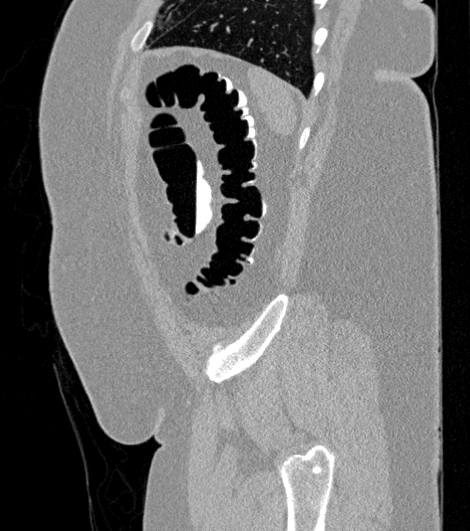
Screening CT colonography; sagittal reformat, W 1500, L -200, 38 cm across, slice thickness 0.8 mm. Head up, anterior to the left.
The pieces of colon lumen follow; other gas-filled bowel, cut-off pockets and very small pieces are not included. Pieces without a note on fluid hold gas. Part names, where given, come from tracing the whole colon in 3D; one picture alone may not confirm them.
Pixels: a box is [left, top, right, bottom], an outline [x, y, x, y, ...], a point [x, y].
The fluid lies against the back wall of the bowel, so the patient is supine (face up).
The plane lies 12 cm left of the midline. Colon lumen: 3 pieces.
1. Colon: outline [190, 65, 200, 77, 215, 73, 217, 82, 231, 80, 226, 94, 234, 89, 244, 94, 254, 135, 242, 139, 257, 143, 250, 168, 254, 182, 240, 187, 255, 187, 266, 205, 263, 216, 242, 216, 262, 225, 259, 234, 239, 238, 253, 246, 248, 255, 239, 254, 244, 260, 235, 259, 242, 268, 210, 286, 197, 277, 207, 279, 201, 270, 219, 251, 223, 206, 240, 201, 221, 190, 223, 175, 232, 173, 218, 159, 226, 144, 215, 140, 212, 122, 204, 117, 203, 92, 189, 107, 180, 105, 175, 91, 170, 105, 160, 96, 160, 106, 154, 106, 146, 95, 158, 78]; 3.1 cm wide; 5% of it is fluid, tagged bright, near 810 HU, fluid at [225, 80, 232, 90], [233, 91, 254, 136], [252, 139, 257, 144] and [260, 196, 266, 215].
2. Colon: outline [165, 113, 176, 122, 166, 126, 178, 127, 183, 133, 184, 140, 177, 144, 186, 144, 196, 152, 195, 156, 202, 163, 201, 175, 211, 189, 211, 219, 199, 236, 189, 237, 180, 231, 175, 221, 178, 217, 173, 211, 174, 205, 168, 199, 169, 185, 160, 174, 153, 155, 170, 146, 152, 146, 149, 137, 161, 127, 152, 127, 153, 119]; 3.2 cm wide; about 25% fluid, tagged (900 HU), up to 15 mm deep, fluid at [193, 158, 211, 236].
3. Colon: [186, 282, 197, 293]; 0.8 cm wide.